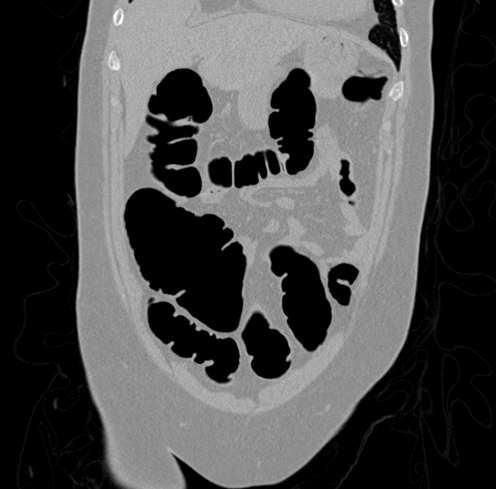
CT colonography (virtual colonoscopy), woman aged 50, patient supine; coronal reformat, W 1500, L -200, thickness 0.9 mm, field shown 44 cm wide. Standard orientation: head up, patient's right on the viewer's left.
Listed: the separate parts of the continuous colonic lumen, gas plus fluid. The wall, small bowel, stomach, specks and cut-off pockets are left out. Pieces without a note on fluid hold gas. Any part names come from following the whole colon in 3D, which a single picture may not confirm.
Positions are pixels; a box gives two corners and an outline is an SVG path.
Colon lumen: 11 pieces.
1. Cecum near the ascending colon, on the patient's right: outline M142 188L159 191L177 208L195 217L214 215L222 220L223 230L232 231V237L220 249L237 242L245 259L242 305L235 329L214 330L178 303L176 299L185 289L174 294L153 289L143 276L124 216L128 200Z; 6.8 cm wide.
2. Transverse colon near the right colic (hepatic) flexure, on the patient's right: outline M147 117L167 122L173 127L196 128L191 136L176 137L166 143L170 145L193 139L196 144L193 161L187 164L169 163L163 167L168 170L195 168L200 178V189L195 195L188 197L176 193L153 172L151 155L157 145L148 138L158 135L159 130L147 121Z; 2.4 cm wide.
3. Right colic (hepatic) flexure, on the patient's right: x1=148 y1=69 x2=211 y2=122; 4.0 cm wide.
4. Sigmoid colon, on the patient's right: outline M158 302L169 303L174 310L172 316H183L189 325L194 323L196 331H206L209 336L214 334L217 340L230 338L234 341L238 364L226 376L227 381H216L209 376L206 367L214 363L212 359L197 362L194 360L197 356L195 351L191 356H181L172 350L174 340L166 343L155 334L150 327L148 309L151 304Z; 2.4 cm wide.
5. Transverse colon, on the patient's right: x1=209 y1=158 x2=231 y2=186; 1.9 cm wide.
6. Transverse colon, near the midline: x1=235 y1=152 x2=266 y2=187; 2.0 cm wide.
7. Sigmoid colon, near the midline: x1=242 y1=313 x2=289 y2=377; 3.1 cm wide.
8. Transverse colon, near the midline: outline M268 150L274 153L277 160L279 170L276 173H273L270 170L266 155V152Z; 0.8 cm wide.
9. Transverse colon, on the patient's left: x1=269 y1=68 x2=315 y2=174; 3.2 cm wide.
10. Sigmoid colon, on the patient's left: outline M281 246L289 247L315 265L329 304L330 320L325 335L313 350H308L295 336L283 310L286 292L282 281L288 273L285 271L277 275L271 268L270 256Z; 3.8 cm wide.
11. Descending colon running into the splenic flexure, on the patient's left: x1=343 y1=76 x2=386 y2=101; 2.1 cm wide.